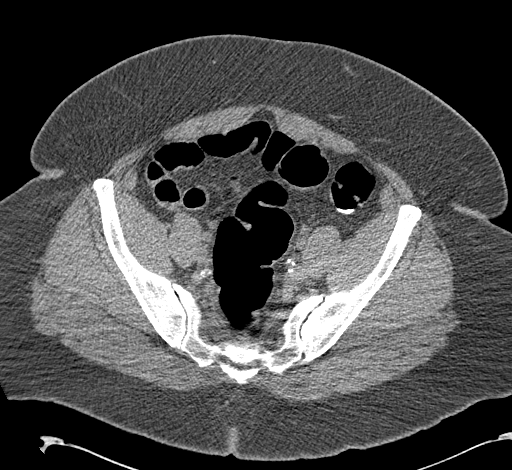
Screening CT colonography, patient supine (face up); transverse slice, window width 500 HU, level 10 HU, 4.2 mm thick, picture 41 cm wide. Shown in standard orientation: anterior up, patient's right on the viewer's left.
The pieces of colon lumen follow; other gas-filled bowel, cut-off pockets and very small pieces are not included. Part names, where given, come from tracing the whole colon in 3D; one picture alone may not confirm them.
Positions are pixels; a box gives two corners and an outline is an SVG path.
Height: about 7 cm below the top of the iliac crests. The open lumen of the colon shows in 3 places.
1. Colonic loop, near the midline: outline M269 183L283 191L282 202L257 198L255 203L262 209L284 212L292 229L285 249L270 263L258 265V270H271L269 290L262 304L238 323L225 310L221 300L223 287L215 278L218 230L222 222L231 218L250 234L254 226L237 214L238 208L252 192Z; 3.7 cm wide; filled with gas.
2. Colonic loop, on the patient's left: x1=282 y1=146 x2=326 y2=186; 3.0 cm wide; gas-filled, no fluid.
3. Colonic loop, on the patient's left: outline M351 164L358 165L366 172L369 178L370 187L365 197L357 193L349 194L348 196L355 205L352 207H342L336 205L333 187L335 186L338 191L344 188L345 183L336 177L337 173L340 169Z; 2.0 cm wide; gas, with bright residue at its wall.